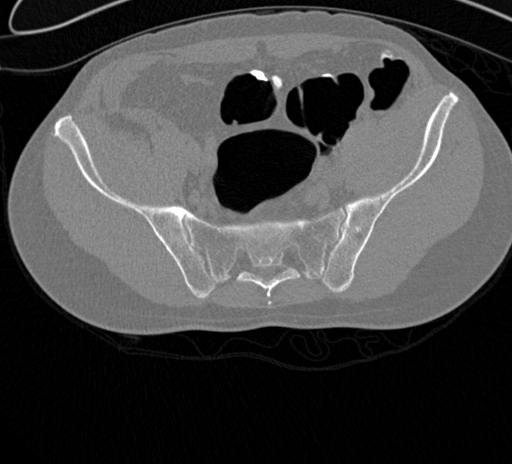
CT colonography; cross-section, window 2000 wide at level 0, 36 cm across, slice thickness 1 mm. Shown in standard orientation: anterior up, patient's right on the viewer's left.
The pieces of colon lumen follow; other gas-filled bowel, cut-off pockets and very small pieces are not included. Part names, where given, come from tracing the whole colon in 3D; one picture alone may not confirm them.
Boxes give (left top right bottom), outlines (x y x y ...) and points (x y), in pixels.
Patient prone (lying on the front): fluid settles along the anterior wall.
Level: about 6 cm below the iliac crests. Colon lumen: 4 pieces.
Rectum near the sigmoid colon, near the midline, at (214 130 315 211): 4.9 cm wide, no fluid. Transverse colon, near the midline, at (221 70 279 123): 3.4 cm wide, 10% of it is fluid, contrast-tagged, about 1130 HU, fluid at (249 70 279 87). Transverse colon, on the patient's left, at outline (342 74 353 74 358 78 363 96 343 134 335 139 335 143 329 144 324 141 322 131 313 134 306 125 300 126 289 118 287 98 290 91 296 88 300 109 303 110 302 84 305 81 330 78 338 85 338 76): 3.4 cm wide, gas, with bright residue at its wall. Sigmoid colon near the descending colon, on the patient's left, at outline (383 53 402 57 408 69 408 74 391 104 386 108 374 109 371 107 371 102 375 97 375 90 370 84 369 75 375 69 381 69 385 66 382 57): 2.1 cm wide, about 5% fluid, tagged (290 HU), up to 6 mm deep, fluid at (382 53 402 60).